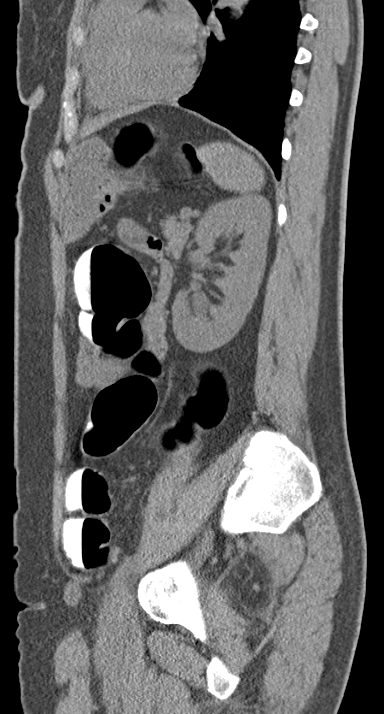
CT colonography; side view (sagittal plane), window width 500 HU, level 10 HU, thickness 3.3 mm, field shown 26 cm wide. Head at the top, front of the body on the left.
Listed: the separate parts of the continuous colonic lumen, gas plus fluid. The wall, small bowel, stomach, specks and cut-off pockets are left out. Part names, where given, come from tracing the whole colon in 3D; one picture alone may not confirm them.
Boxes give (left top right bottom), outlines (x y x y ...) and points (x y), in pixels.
Position: prone, as the fluid layers on the anterior side.
The plane lies 5 cm left of the midline. Colon lumen: 7 pieces.
Sigmoid colon at (63 519 108 567): 2.4 cm wide, fluid fills about 50%, tagged (460 HU), up to 15 mm deep, fluid at (63 519 85 567). Sigmoid colon at (66 470 108 512): 2.5 cm wide, 45% of it is fluid, tagged bright, near 420 HU, up to 13 mm deep, fluid at (66 470 85 512). Transverse colon at (74 246 149 353): 4.4 cm wide, 20% of it is fluid, tagged bright, near 460 HU, up to 15 mm deep, fluid at (74 248 96 341). Sigmoid colon at outline (131 377 146 379 152 385 155 393 152 410 111 451 100 454 88 452 82 445 85 444 85 437 96 429 93 408 97 397 120 380): 3.2 cm wide, gas-filled, no fluid. Splenic flexure running into the transverse colon at (119 128 148 158): 1.6 cm wide, filled with gas. Transverse colon at (136 354 155 371): 0.9 cm wide, no fluid. Descending colon near the sigmoid colon at (193 382 224 424): 1.9 cm wide, gas-filled, no fluid.